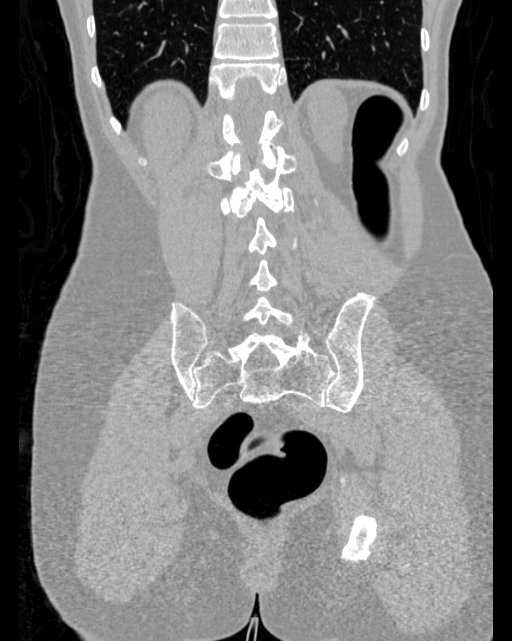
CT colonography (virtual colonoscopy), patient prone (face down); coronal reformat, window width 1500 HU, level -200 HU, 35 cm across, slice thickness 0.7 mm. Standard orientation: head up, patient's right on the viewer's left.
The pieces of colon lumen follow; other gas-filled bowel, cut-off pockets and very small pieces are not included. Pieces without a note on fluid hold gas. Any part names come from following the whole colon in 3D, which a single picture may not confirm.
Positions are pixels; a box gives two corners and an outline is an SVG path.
3 separate pieces of colon lumen.
| Part | Side | Place | Width |
| --- | --- | --- | --- |
| sigmoid colon near the rectum | near the midline | outline M236 413L247 414L252 420V426L239 444L235 461L226 468H218L211 462L208 452L209 441L213 433Z | 2.1 cm |
| rectum near the sigmoid colon | near the midline | outline M292 431L310 433L322 445L326 463L320 483L308 494L281 503L271 516L244 513L229 495L232 476L261 456L284 458L287 454L281 450L285 445L283 439Z | 3.6 cm |
| descending colon running into the splenic flexure | on the patient's left | outline M374 96L391 100L401 112L400 124L388 147L375 161L387 187V223L382 235L374 234L363 223L353 188L355 118L365 100Z | 3.0 cm |